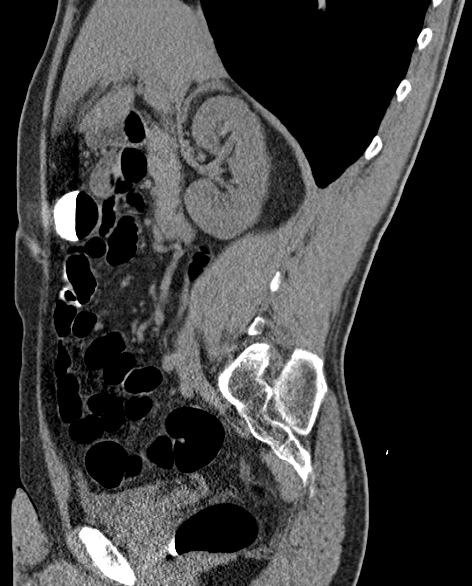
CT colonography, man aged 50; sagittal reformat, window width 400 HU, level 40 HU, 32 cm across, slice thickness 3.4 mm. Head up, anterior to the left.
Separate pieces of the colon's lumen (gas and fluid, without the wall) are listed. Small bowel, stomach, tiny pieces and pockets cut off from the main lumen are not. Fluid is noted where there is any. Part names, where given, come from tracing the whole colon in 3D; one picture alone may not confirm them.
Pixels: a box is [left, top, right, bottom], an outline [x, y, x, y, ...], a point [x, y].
Patient prone (face down): fluid settles along the anterior wall.
The plane lies 4 cm right of the midline. Colon lumen: 5 pieces.
Transverse colon at [55, 192, 96, 238]: 2.8 cm wide, 60% of it is fluid, tagged (840 HU), up to 17 mm deep, fluid at [55, 192, 79, 238]. Sigmoid colon at [87, 442, 123, 487]: 2.2 cm wide. Sigmoid colon at [153, 440, 171, 465]: 1.1 cm wide. Sigmoid colon at [168, 408, 222, 470]: 2.5 cm wide. Rectum at [169, 506, 253, 552]: 2.9 cm wide, under 5% fluid, tagged bright, near 660 HU, up to 5 mm deep, fluid at [169, 544, 176, 550].